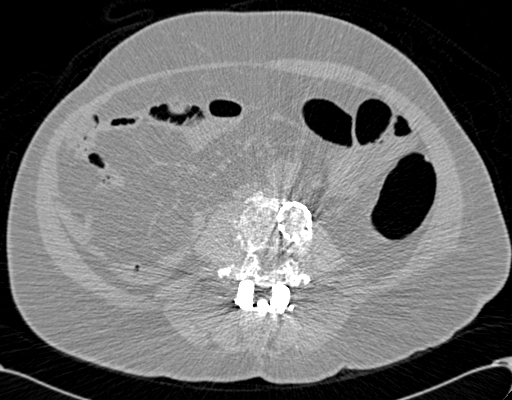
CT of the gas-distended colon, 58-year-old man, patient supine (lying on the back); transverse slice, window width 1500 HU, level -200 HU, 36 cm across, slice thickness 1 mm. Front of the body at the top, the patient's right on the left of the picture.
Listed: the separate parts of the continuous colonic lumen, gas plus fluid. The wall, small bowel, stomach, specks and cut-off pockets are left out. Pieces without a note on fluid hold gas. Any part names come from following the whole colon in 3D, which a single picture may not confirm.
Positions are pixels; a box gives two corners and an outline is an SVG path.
Level: about 3 cm above the top of the iliac crests. The open lumen of the colon shows in 3 places.
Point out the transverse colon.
On the patient's left, x1=303 y1=99 x2=351 y2=145, 2.3 cm wide; on the patient's left, x1=356 y1=99 x2=390 y2=144, 2.2 cm wide.
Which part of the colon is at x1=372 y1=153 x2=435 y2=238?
Descending colon, 3.7 cm wide.